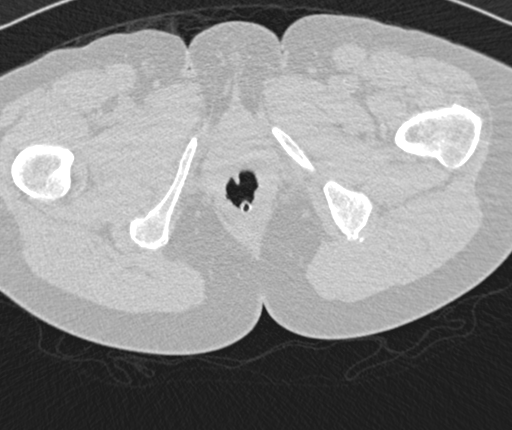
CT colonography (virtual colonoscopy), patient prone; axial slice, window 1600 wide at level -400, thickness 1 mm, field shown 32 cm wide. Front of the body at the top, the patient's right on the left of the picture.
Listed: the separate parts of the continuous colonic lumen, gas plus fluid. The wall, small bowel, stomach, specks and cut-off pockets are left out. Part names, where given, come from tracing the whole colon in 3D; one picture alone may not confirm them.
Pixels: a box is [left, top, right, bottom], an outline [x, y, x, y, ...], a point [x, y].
The slice lies about 18 cm below the top of the iliac crests. One piece of colon lumen.
1. Rectum, near the midline: outline [246, 172, 249, 172, 253, 175, 256, 187, 252, 192, 252, 197, 250, 197, 249, 199, 242, 197, 241, 199, 238, 199, 237, 203, 235, 204, 228, 197, 227, 185, 231, 179, 238, 186, 240, 184, 240, 174]; 1.0 cm wide; gas only.